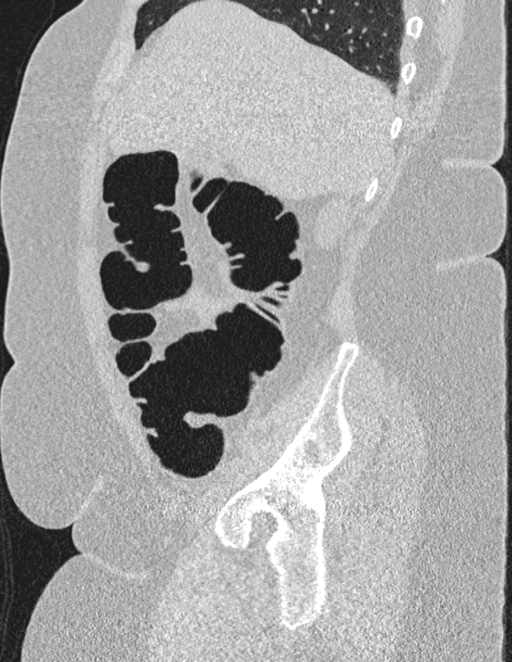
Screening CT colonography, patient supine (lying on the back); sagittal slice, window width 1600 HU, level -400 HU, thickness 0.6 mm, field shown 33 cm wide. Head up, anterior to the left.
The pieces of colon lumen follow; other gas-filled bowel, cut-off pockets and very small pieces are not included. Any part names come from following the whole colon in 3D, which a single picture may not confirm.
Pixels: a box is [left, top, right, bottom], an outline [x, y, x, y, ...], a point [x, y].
The plane lies 8 cm right of the midline. 3 separate pieces of colon lumen.
Loop of colon at [100, 151, 191, 309]: 3.7 cm wide, gas only. Loop of colon at outline [238, 304, 244, 304, 280, 332, 279, 360, 261, 375, 248, 372, 251, 383, 246, 403, 235, 414, 193, 410, 184, 413, 181, 419, 189, 427, 196, 430, 213, 425, 230, 445, 205, 474, 177, 473, 164, 465, 152, 449, 148, 435, 158, 437, 158, 428, 143, 425, 139, 404, 148, 401, 144, 396, 132, 396, 129, 384, 150, 364, 165, 361, 169, 345, 186, 334, 207, 329, 215, 332, 219, 315, 233, 313]: 5.1 cm wide, under 5% fluid, up to 6 mm deep, fluid at [221, 437, 230, 455]. Loop of colon at outline [216, 178, 222, 178, 227, 185, 243, 182, 258, 188, 264, 196, 276, 198, 282, 209, 274, 216, 277, 221, 291, 212, 297, 236, 287, 257, 298, 260, 300, 265, 294, 278, 288, 282, 273, 280, 258, 290, 241, 288, 233, 282, 233, 271, 243, 265, 231, 263, 246, 255, 242, 251, 230, 255, 227, 250, 232, 242, 221, 243, 212, 234, 208, 215, 221, 193, 202, 211, 193, 204, 202, 188]: 3.7 cm wide, no fluid.